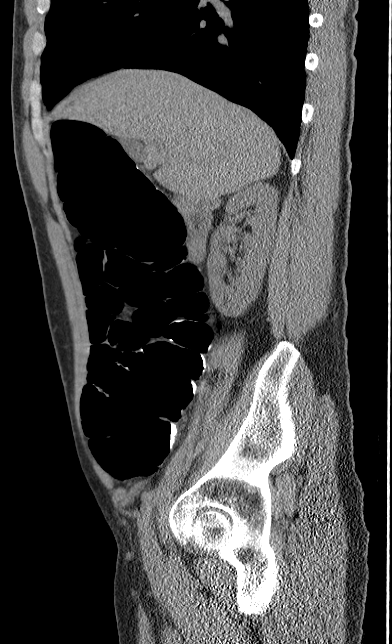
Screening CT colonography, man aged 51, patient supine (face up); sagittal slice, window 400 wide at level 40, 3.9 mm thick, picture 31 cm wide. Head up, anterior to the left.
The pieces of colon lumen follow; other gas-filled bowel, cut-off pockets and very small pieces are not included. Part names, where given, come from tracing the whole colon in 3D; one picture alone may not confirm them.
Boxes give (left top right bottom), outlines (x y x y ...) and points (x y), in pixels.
The plane lies 7 cm right of the midline. The open lumen of the colon shows in 6 places.
1. Hepatic flexure running into the ascending colon: outline (63 121 88 124 103 133 97 142 107 139 118 144 135 169 175 209 185 232 179 245 150 259 139 259 116 245 104 247 96 243 98 230 88 237 80 229 83 222 75 225 69 219 64 205 71 199 62 199 59 194 60 170 51 135 54 124); 5.8 cm wide; gas only.
2. Cecum near the ascending colon: outline (160 342 202 356 205 366 196 378 183 374 190 384 191 397 180 407 179 416 155 417 172 424 176 432 165 456 152 467 155 469 148 474 117 476 103 466 90 445 93 439 110 439 112 435 88 435 84 430 84 388 92 386 110 398 109 391 88 379 91 370 100 364 115 364 128 374 132 370 120 359 122 355 144 355 144 348); 4.5 cm wide; a little fluid, contrast-tagged, about 650 HU, up to 6 mm deep, fluid at (169 424 176 444).
3. Ascending colon: outline (179 250 183 251 183 255 181 259 177 262 166 267 160 267 155 264 158 261 170 256); 0.7 cm wide; no fluid.
4. Ascending colon: (166 265 201 295); 2.1 cm wide; gas only.
5. Ascending colon: (166 323 210 350); 2.0 cm wide; no fluid.
6. Ascending colon: (169 294 206 314); 1.4 cm wide; no fluid.